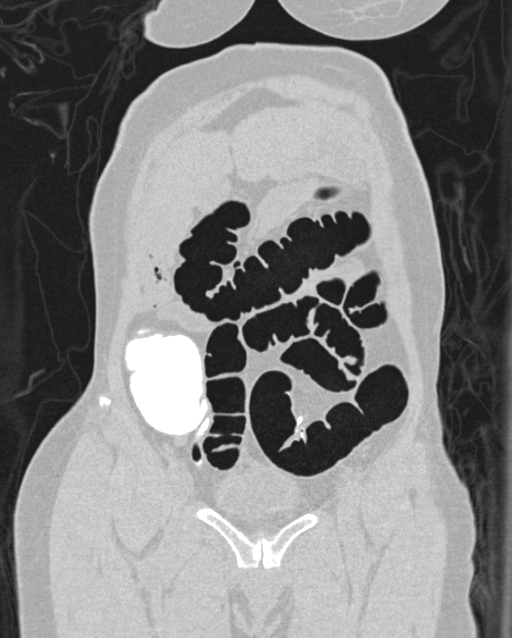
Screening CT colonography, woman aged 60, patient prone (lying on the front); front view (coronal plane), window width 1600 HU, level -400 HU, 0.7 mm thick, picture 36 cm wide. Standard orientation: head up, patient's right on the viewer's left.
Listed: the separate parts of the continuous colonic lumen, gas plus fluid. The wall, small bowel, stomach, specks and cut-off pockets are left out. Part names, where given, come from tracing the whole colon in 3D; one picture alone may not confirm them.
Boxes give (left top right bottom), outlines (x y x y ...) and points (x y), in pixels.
3 separate pieces of colon lumen.
1. Cecum, on the patient's right: (125 335 204 428); 5.1 cm wide; fluid-filled, almost no gas, tagged (670 HU).
2. Transverse colon, across the midline: outline (231 201 244 204 249 219 225 228 236 237 225 242 234 246 234 257 226 264 208 261 221 270 219 282 204 292 210 300 228 282 236 288 235 272 246 271 248 258 267 269 259 247 272 241 283 250 281 238 292 241 288 228 300 218 323 228 325 215 336 224 337 212 349 219 357 212 368 235 349 251 336 252 328 266 309 267 292 292 278 286 277 300 241 310 236 319 212 320 183 300 175 274 186 261 180 245 192 229); 3.0 cm wide; filled with gas.
3. Sigmoid colon, on the patient's left: outline (384 366 396 368 403 378 407 391 404 407 397 417 373 429 331 466 311 475 294 474 279 467 264 452 250 413 253 388 264 373 281 372 290 383 289 390 283 393 289 398 295 425 279 447 280 452 301 437 306 444 306 430 313 422 321 421 330 430 326 417 338 404 349 403 362 413 355 399 358 389 370 373); 3.4 cm wide; gas, with bright residue at its wall.